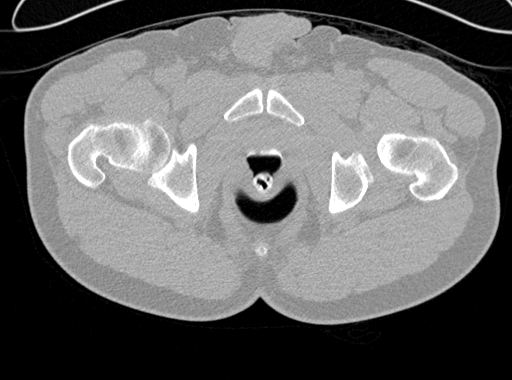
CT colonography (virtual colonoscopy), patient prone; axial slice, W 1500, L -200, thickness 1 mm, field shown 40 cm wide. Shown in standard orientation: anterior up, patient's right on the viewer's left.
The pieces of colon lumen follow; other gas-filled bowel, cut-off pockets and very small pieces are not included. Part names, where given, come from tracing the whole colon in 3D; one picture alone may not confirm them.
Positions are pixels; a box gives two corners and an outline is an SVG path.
Height: about 16 cm below the iliac crests. Colon lumen: 2 pieces.
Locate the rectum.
Near the midline, outline M288 187L293 189L295 200L290 210L281 218L268 222L264 220L257 221L246 215L237 203L240 199H248L249 201L258 204L268 203Z, 1.6 cm wide, no fluid; near the midline, x1=248 y1=157 x2=279 y2=175, 1.1 cm wide, gas, with bright residue at its wall.